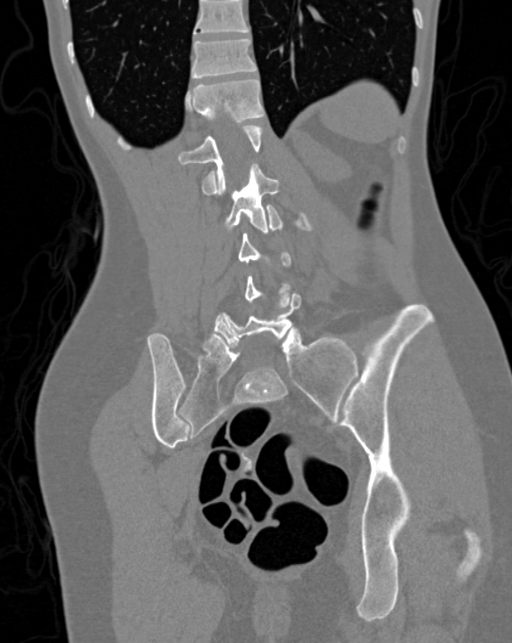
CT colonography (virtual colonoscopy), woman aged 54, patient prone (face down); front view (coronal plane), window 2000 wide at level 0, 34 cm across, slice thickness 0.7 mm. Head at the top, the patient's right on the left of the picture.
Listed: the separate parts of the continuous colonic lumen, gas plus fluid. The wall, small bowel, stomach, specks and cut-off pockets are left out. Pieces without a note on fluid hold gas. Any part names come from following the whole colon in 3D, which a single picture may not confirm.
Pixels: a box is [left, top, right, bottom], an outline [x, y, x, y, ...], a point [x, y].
The open lumen of the colon shows in 4 places.
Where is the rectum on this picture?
[248, 502, 326, 569], 2.8 cm wide.
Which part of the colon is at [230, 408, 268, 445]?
Upper rectum or lowest sigmoid colon, 2.0 cm wide.
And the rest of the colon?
Sigmoid colon, near the midline, [256, 434, 291, 494], 2.0 cm wide.
Sigmoid colon, on the patient's left, [304, 459, 347, 505], 2.4 cm wide.